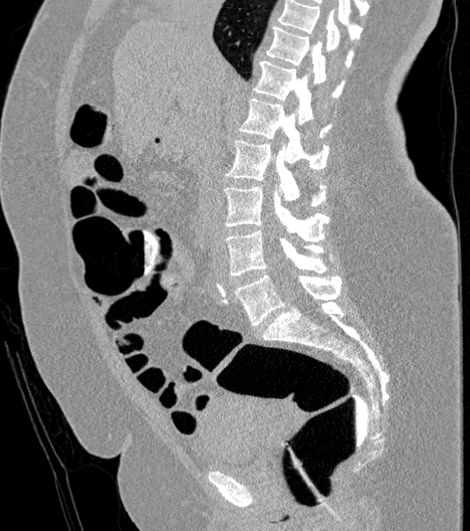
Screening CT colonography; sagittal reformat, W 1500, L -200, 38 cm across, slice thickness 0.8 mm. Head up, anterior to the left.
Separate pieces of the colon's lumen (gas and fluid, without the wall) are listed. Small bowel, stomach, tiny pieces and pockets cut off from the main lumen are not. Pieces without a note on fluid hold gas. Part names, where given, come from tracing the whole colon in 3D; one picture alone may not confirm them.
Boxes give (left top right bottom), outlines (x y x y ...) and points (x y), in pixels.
The fluid lies against the back wall of the bowel, so the patient is supine (face up).
The plane lies in the midline. The open lumen of the colon shows in 6 places.
1. Loop of colon: (70 104 105 146); 2.5 cm wide.
2. Loop of colon: (73 217 157 294); 4.2 cm wide; fluid fills about 10%, tagged (560 HU), up to 13 mm deep, fluid at (142 232 157 273).
3. Loop of colon: outline (203 320 217 326 221 332 222 330 236 332 240 334 241 339 210 371 192 357 183 345 183 339 189 329); 3.0 cm wide.
4. Loop of colon: outline (249 344 291 351 326 364 347 380 347 392 308 411 293 400 293 391 282 398 266 397 241 394 221 386 218 376); 3.9 cm wide.
5. Rectum: outline (286 450 289 455 288 457 290 463 290 466 288 465 287 467 289 469 294 469 297 472 296 474 300 476 300 481 306 485 305 486 307 489 309 489 308 491 310 493 311 492 314 498 315 503 313 505 301 503 299 499 296 499 296 496 290 488 291 485 288 483 284 472 285 470 283 461 284 456 286 454); 1.1 cm wide; gas, with bright residue at its wall.
6. Loop of colon: outline (350 398 352 401 361 399 368 408 371 418 367 423 367 434 359 449 352 447 351 453 332 468 326 477 329 490 325 495 309 476 303 459 292 447 292 441 312 418 339 407); 4.0 cm wide; fluid fills about 15%, contrast-tagged, about 700 HU, up to 15 mm deep, fluid at (353 399 371 449).